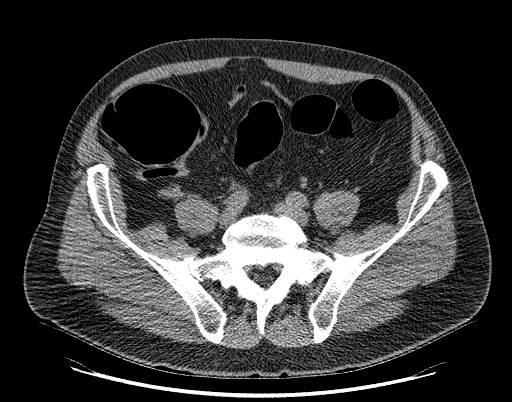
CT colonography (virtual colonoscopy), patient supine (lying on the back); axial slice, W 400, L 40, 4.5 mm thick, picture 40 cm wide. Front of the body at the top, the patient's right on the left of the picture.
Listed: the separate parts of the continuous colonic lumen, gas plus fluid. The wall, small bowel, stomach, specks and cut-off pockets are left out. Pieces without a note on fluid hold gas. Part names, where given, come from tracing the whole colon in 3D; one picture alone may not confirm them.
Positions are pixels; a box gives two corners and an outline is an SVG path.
Level: about 6 cm below the iliac crests. 6 separate pieces of colon lumen.
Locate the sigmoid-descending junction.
On the patient's left, x1=353 y1=80 x2=396 y2=119, 2.8 cm wide.
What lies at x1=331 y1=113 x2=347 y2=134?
Sigmoid colon, 1.1 cm wide.
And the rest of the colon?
Cecum, on the patient's right, x1=103 y1=86 x2=198 y2=162, 5.9 cm wide.
Colonic loop, on the patient's right, x1=144 y1=169 x2=173 y2=176, 0.5 cm wide.
Sigmoid colon, near the midline, x1=238 y1=104 x2=281 y2=162, 3.1 cm wide.
Sigmoid colon, on the patient's left, x1=293 y1=96 x2=333 y2=132, 2.8 cm wide.